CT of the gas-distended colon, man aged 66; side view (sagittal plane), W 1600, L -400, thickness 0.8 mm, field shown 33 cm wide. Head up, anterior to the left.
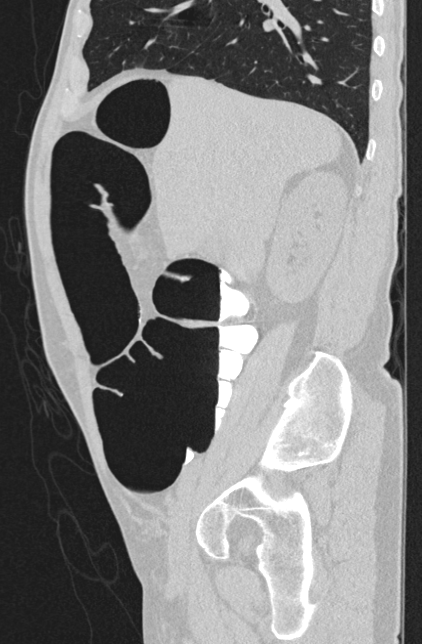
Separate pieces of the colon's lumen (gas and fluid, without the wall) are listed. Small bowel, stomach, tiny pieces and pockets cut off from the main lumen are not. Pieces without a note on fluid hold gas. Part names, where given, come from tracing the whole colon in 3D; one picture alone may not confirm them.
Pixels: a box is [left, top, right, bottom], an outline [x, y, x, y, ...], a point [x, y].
Patient supine: fluid settles along the posterior wall.
The plane lies 7 cm right of the midline. The open lumen of the colon shows in 3 places.
1. Colon: [51, 131, 150, 363]; 5.0 cm wide.
2. Colon: outline [184, 259, 230, 274, 229, 286, 249, 302, 245, 324, 258, 338, 230, 381, 233, 394, 204, 451, 187, 445, 192, 458, 170, 484, 134, 489, 108, 465, 93, 391, 124, 394, 96, 378, 123, 355, 134, 363, 129, 351, 137, 341, 151, 355, 164, 357, 142, 336, 150, 319, 192, 330, 218, 325, 217, 319, 175, 317, 157, 309, 153, 290, 161, 275, 181, 284, 191, 279, 167, 269]; 7.2 cm wide; about 15% fluid, tagged (900 HU), fluid at [214, 267, 258, 431] and [184, 450, 192, 462].
3. Colon: [96, 80, 169, 147]; 5.0 cm wide.